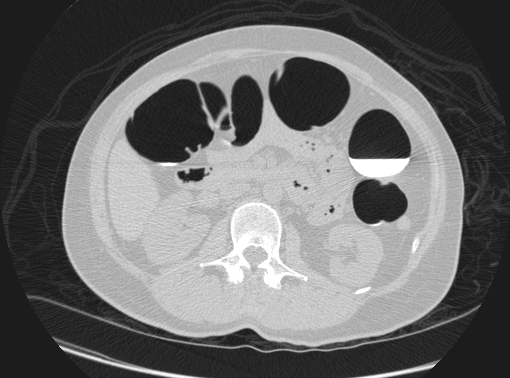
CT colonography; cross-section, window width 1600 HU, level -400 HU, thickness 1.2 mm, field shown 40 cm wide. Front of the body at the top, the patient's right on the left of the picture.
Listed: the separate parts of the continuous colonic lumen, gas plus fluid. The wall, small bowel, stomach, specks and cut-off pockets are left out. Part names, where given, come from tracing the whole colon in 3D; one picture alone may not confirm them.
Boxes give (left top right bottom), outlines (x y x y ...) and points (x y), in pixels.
Position: supine (face up), as the fluid layers on the posterior side.
Level: about 8 cm above the top of the iliac crests. The open lumen of the colon shows in 5 places.
1. Loop of colon, on the patient's right: (126 80 213 166); 4.8 cm wide; a little fluid, contrast-tagged, about 480 HU, up to 4 mm deep, fluid at (158 162 174 166).
2. Loop of colon, on the patient's right: outline (201 83 208 83 213 85 221 92 224 98 225 103 221 106 215 118 210 112 205 101 200 86); 1.4 cm wide; gas-filled, no fluid.
3. Loop of colon, on the patient's left: (269 58 348 130); 5.0 cm wide; no fluid.
4. Loop of colon, on the patient's left: (349 110 410 176); 4.6 cm wide; fluid fills about 30%, tagged (1600 HU), up to 16 mm deep, fluid at (350 156 407 176).
5. Loop of colon, on the patient's left: (353 180 406 222); 2.8 cm wide; no fluid.